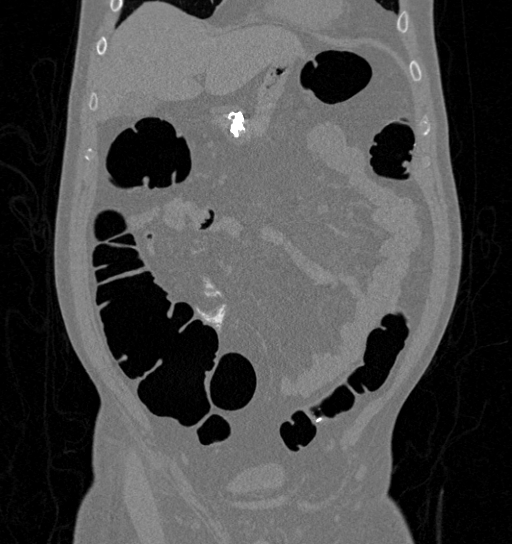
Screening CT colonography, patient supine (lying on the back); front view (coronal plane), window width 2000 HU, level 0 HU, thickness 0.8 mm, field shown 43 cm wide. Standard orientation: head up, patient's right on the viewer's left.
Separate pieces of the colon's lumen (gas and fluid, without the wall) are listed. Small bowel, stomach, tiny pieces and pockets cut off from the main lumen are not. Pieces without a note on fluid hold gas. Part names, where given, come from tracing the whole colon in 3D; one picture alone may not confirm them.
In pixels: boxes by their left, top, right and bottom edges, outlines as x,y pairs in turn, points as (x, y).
Colon lumen: 12 pieces.
Ascending colon, on the patient's right, at outline (100,244,116,248,131,248,137,252,136,257,141,260,143,264,136,268,109,276,98,282,96,271,104,269,109,265,108,263,93,264,94,251): 2.0 cm wide. Ascending colon, on the patient's right, at (l=95, t=210, r=125, b=240): 2.1 cm wide. Stretch from the ascending colon to the cecum, on the patient's right, at outline (145,272,166,293,170,304,165,314,169,319,177,303,192,309,190,318,177,330,179,334,195,320,216,334,213,365,203,372,208,411,191,425,184,425,170,415,153,413,139,397,139,384,163,359,158,358,142,375,130,378,119,364,128,356,123,353,114,357,104,331,100,311,110,301,97,304,98,286): 5.3 cm wide. Right colic (hepatic) flexure, on the patient's right, at (l=107, t=118, r=190, b=187): 4.2 cm wide. Ascending colon, on the patient's right, at (l=109, t=234, r=135, b=244): 0.8 cm wide. Sigmoid colon, on the patient's right, at (l=197, t=414, r=229, b=444): 2.0 cm wide. Sigmoid colon, near the midline, at (l=210, t=353, r=255, b=409): 3.6 cm wide. Sigmoid colon, on the patient's left, at outline (297,411,302,411,305,414,310,423,314,426,315,433,305,445,298,443,296,445,298,449,292,450,285,443,280,432,280,428,285,422,288,422,292,426,295,423,292,416): 2.0 cm wide. Transverse colon near the left colic (splenic) flexure, on the patient's left, at (l=301, t=51, r=371, b=103): 4.0 cm wide. Sigmoid colon near the descending colon, on the patient's left, at outline (342,385,344,385,353,395,353,402,351,406,347,409,341,409,332,416,326,415,321,410,319,415,316,415,314,413,315,411,313,408,320,410,320,406,324,400,329,398,335,390): 1.8 cm wide. Junction of the sigmoid and descending colon, on the patient's left, at outline (388,314,400,314,404,319,407,334,403,346,395,356,383,382,373,390,361,383,363,391,358,392,348,379,365,364,364,355,369,334,375,329,383,331,387,329,382,325,382,319): 2.6 cm wide. Descending colon, on the patient's left, at (l=370, t=124, r=413, b=179): 2.7 cm wide.